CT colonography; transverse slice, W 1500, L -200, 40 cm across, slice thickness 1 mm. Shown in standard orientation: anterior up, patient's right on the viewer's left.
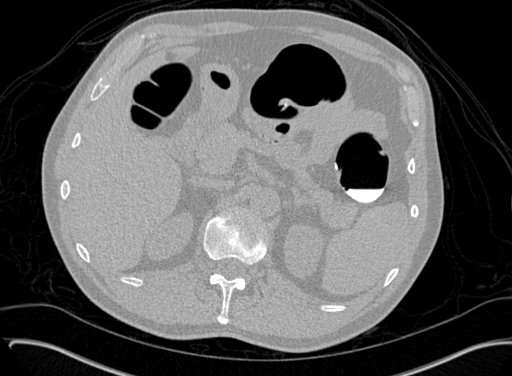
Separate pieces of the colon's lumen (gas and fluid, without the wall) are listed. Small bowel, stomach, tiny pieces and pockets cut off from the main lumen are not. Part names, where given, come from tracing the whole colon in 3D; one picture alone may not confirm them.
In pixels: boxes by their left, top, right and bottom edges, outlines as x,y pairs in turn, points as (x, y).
Position: supine, as the fluid layers on the posterior side.
Level: about 14 cm above the iliac crests. Colon lumen: 4 pieces.
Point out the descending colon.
On the patient's left, (l=336, t=133, r=387, b=202), 3.5 cm wide, fluid fills about 15%, tagged bright, near 1220 HU, up to 12 mm deep, fluid at (l=346, t=187, r=383, b=202).
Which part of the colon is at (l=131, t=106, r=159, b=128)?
Right colic (hepatic) flexure, 1.2 cm wide, no fluid.
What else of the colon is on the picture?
Right colic (hepatic) flexure, on the patient's right, outline (170,64,181,64,186,67,190,73,190,83,173,110,166,115,161,115,137,102,134,98,134,91,142,82,149,82,159,87,151,75), 2.5 cm wide, gas only.
Transverse colon, on the patient's left, (l=251, t=44, r=345, b=117), 4.4 cm wide, filled with gas.